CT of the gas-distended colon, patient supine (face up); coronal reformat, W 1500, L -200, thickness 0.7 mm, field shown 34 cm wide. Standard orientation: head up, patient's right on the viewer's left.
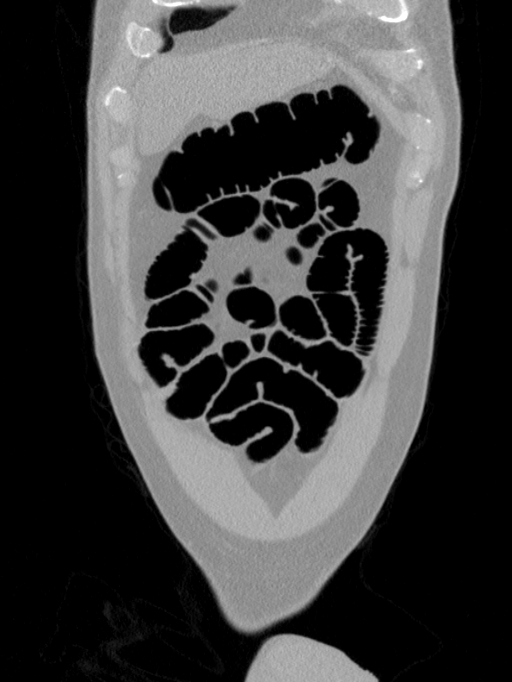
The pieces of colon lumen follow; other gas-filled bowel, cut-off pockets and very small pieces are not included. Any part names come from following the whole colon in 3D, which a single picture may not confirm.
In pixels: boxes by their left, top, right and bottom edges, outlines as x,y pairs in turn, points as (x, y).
Colon lumen: one piece.
1. Transverse colon running into the right colic (hepatic) flexure, across the midline: outline (336,86,351,90,377,124,363,160,347,160,354,142,348,130,334,161,321,157,317,167,299,173,278,170,276,178,269,176,253,191,247,183,244,191,235,183,231,193,220,186,217,197,207,192,205,203,185,212,176,210,163,185,169,208,158,203,154,182,172,152,184,153,183,143,192,134,226,126,231,137,236,115,248,112,257,124,256,110,276,102,295,120,296,96,311,94,317,105,317,94,324,90,331,100); 3.8 cm wide; filled with gas.